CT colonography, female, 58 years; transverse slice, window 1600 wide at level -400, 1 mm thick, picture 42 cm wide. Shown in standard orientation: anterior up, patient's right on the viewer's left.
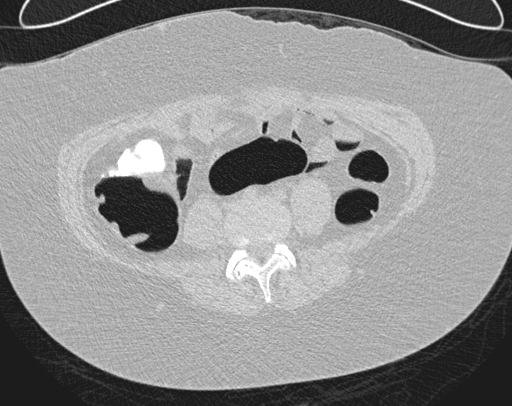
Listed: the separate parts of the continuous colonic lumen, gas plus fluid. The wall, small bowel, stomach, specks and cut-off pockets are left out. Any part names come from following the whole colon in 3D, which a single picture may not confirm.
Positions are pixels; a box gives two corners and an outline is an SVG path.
Patient prone (lying on the front): fluid settles along the front wall.
Level: at the top of the iliac crests. 4 separate pieces of colon lumen.
1. Loop of colon, on the patient's right: outline M139 142V179L143 186L151 192L167 195L176 206L175 237L158 250H145L136 245L146 241L149 233L139 231L124 236L118 223L109 221L100 212L99 207L106 203V197L102 192L99 195L95 192L103 181L102 175L116 168L124 151L133 149Z; 3.7 cm wide; about 15% fluid, contrast-tagged, about 880 HU, up to 32 mm deep, fluid at x1=102 y1=142 x2=141 y2=180.
2. Loop of colon, across the midline: outline M259 138H269L274 142L284 140L298 145L306 157L302 170L266 183H251L229 194L218 193L209 177L215 162L226 153Z; 3.6 cm wide; gas-filled, no fluid.
3. Loop of colon, on the patient's left: x1=335 y1=189 x2=377 y2=223; 2.5 cm wide; gas-filled, no fluid.
4. Loop of colon, on the patient's left: x1=349 y1=151 x2=387 y2=181; 2.3 cm wide; no fluid.